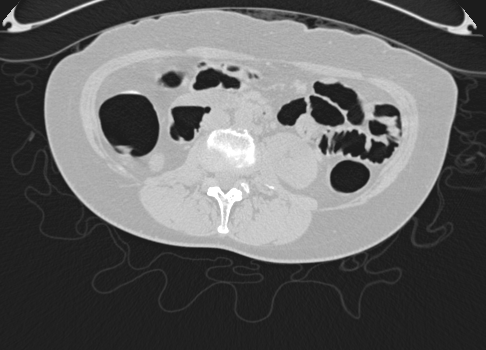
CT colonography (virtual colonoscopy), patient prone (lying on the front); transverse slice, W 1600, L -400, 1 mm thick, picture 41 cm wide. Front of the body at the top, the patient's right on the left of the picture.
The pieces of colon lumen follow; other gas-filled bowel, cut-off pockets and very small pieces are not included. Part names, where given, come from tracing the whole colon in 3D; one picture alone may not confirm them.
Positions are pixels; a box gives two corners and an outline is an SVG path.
The slice lies about 6 cm above the iliac crests. Colon lumen: 3 pieces.
Colon, on the patient's right, at x1=99 y1=95 x2=158 y2=155: 4.2 cm wide, gas, with bright residue at its wall. Colon, on the patient's right, at x1=162 y1=72 x2=180 y2=86: 1.1 cm wide, filled with gas. Colon, on the patient's left, at x1=331 y1=161 x2=368 y2=191: 2.6 cm wide, filled with gas.